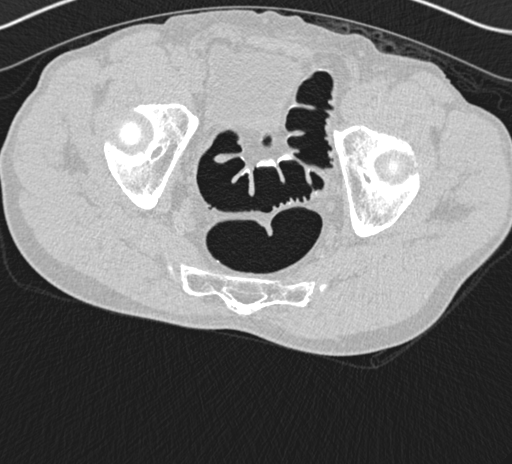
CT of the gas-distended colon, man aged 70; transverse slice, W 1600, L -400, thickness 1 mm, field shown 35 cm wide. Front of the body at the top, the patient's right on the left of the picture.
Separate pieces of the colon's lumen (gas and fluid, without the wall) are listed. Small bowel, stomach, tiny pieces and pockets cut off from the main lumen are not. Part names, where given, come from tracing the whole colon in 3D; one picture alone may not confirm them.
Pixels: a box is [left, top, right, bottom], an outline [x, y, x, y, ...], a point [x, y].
The fluid lies against the front wall of the bowel, so the patient is prone (lying on the front).
Level: about 12 cm below the top of the iliac crests. The open lumen of the colon shows in 4 places.
1. Sigmoid colon, across the midline: outline [227, 131, 235, 134, 241, 150, 219, 152, 212, 160, 223, 164, 239, 158, 243, 162, 231, 177, 231, 184, 247, 174, 247, 193, 253, 197, 256, 164, 289, 155, 303, 169, 304, 179, 311, 188, 309, 197, 303, 195, 301, 201, 297, 196, 295, 199, 289, 196, 284, 203, 273, 204, 269, 211, 252, 208, 233, 211, 212, 206, 200, 191, 198, 168, 217, 136]; 2.8 cm wide; 5% of it is fluid, tagged (670 HU), fluid at [256, 155, 291, 168].
2. Upper rectum or lowest sigmoid colon, near the midline: [207, 208, 321, 272]; 3.4 cm wide; gas-filled, no fluid.
3. Sigmoid colon, on the patient's left: outline [316, 72, 327, 73, 332, 83, 330, 98, 326, 101, 331, 108, 323, 109, 327, 114, 323, 125, 323, 139, 330, 147, 326, 153, 331, 166, 324, 167, 307, 163, 295, 155, 300, 150, 290, 145, 288, 139, 301, 137, 306, 132, 299, 128, 289, 130, 286, 127, 291, 109, 316, 109, 315, 105, 297, 100, 300, 86]; 1.9 cm wide; gas-filled, no fluid.
4. Sigmoid colon, on the patient's left: [310, 172, 322, 189]; 0.7 cm wide; gas only.